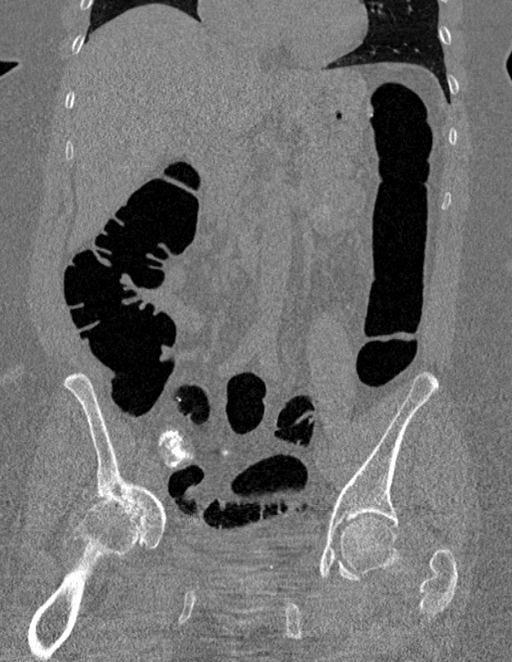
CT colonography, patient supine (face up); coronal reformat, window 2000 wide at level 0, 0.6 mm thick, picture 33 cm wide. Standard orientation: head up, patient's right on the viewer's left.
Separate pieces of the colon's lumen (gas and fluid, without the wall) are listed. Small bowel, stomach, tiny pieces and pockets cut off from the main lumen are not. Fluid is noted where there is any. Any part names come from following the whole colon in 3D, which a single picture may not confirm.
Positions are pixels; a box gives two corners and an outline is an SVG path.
The open lumen of the colon shows in 8 places.
1. Loop of colon, on the patient's right: outline M152 180L190 193L197 210L192 239L182 251L158 241L166 257L144 255L161 264L147 265L163 273L156 287H139L126 272L118 279L124 291L135 294L121 304L141 300L139 310L150 304L154 317L167 315L175 328L171 346L161 343L158 355L160 362H172L171 371L149 409L136 415L115 402L116 372L92 352L89 338L81 337L101 320L77 327L71 310L85 304L67 303L64 280L83 251L111 267L98 251H112L97 245V236L108 234L110 220L125 225L117 212Z; 4.1 cm wide.
2. Loop of colon, on the patient's right: outline M169 431H176L182 437L183 445L192 452L193 456L190 460H185L181 463L171 465L161 454V447L158 445L159 438L163 433Z; 1.5 cm wide; filled with fluid, contrast-tagged, about 800 HU.
3. Loop of colon, on the patient's right: outline M178 162H184L186 165H189L196 173L198 176V185L196 189L188 185L186 182L176 179L175 176L166 174V168L171 165H176Z; 1.1 cm wide.
4. Loop of colon, on the patient's right: outline M189 387H195L200 389L205 398L208 410L206 413L207 416L204 417L203 420H196L194 416L192 419L194 412L197 415L198 413L203 411L204 407L201 403H195L196 402L194 401L193 405L191 406L192 410L188 411L183 407V402H185L187 398L183 395L181 388L187 389Z; 0.9 cm wide; a trace of fluid.
5. Loop of colon, near the midline: x1=226 y1=373 x2=265 y2=434; 2.3 cm wide.
6. Loop of colon, near the midline: x1=232 y1=455 x2=306 y2=494; 1.9 cm wide.
7. Loop of colon, on the patient's left: x1=357 y1=339 x2=416 y2=386; 2.6 cm wide.
8. Loop of colon, on the patient's left: x1=365 y1=83 x2=431 y2=336; 3.5 cm wide.